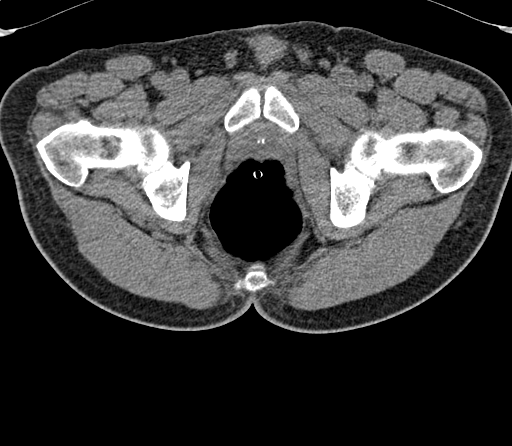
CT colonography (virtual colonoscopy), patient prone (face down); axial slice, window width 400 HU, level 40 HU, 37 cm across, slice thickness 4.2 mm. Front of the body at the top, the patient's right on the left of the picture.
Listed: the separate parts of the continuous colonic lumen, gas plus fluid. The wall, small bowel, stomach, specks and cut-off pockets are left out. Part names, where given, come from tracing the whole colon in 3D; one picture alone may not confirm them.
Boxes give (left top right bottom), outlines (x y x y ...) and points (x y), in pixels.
Height: about 16 cm below the iliac crests. One piece of colon lumen.
1. Rectum, near the midline: (211 162 300 255); 5.4 cm wide; gas only.